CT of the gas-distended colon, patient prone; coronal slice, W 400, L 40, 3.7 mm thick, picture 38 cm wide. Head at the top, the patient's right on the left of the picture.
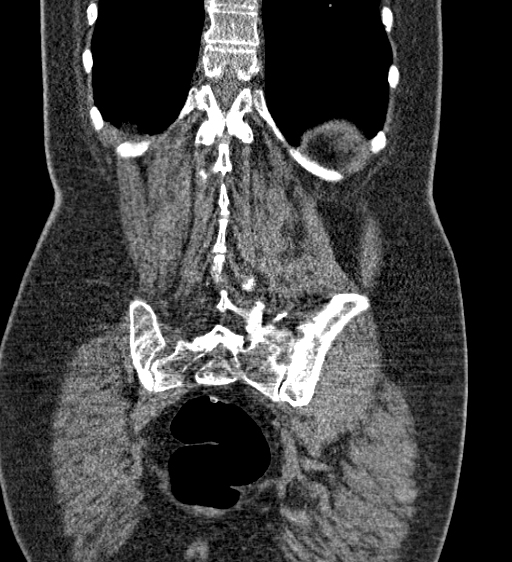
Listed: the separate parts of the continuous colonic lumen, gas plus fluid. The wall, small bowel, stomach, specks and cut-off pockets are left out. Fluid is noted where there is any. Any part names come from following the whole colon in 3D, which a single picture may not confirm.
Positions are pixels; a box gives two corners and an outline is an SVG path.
Colon lumen: one piece.
1. Loop of colon: x1=172 y1=398 x2=268 y2=505; 4.0 cm wide.